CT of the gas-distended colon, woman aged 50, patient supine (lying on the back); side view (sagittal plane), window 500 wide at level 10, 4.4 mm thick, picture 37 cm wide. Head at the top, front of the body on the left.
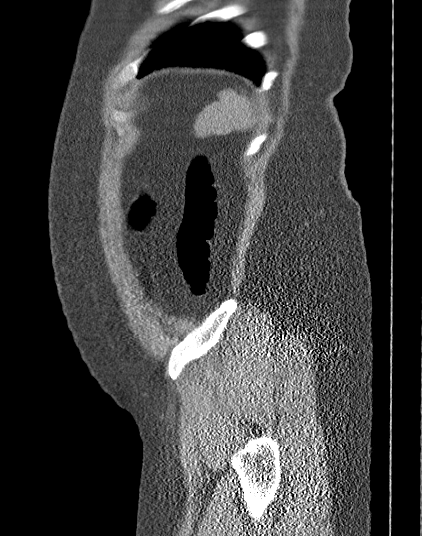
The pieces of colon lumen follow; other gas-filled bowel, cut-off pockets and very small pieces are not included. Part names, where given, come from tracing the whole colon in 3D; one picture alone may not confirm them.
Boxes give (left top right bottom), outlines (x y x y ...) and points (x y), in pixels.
The plane lies 13 cm left of the midline. Colon lumen: 2 pieces.
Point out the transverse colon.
Outline (146 202 148 202 151 206 150 212 147 212 145 214 144 213 144 221 138 223 138 221 134 217 135 213 137 212 136 211 138 211 137 208 139 208 138 205 141 206 142 203 145 204), 0.8 cm wide, gas only.
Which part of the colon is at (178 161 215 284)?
Descending colon, 2.5 cm wide, filled with gas.